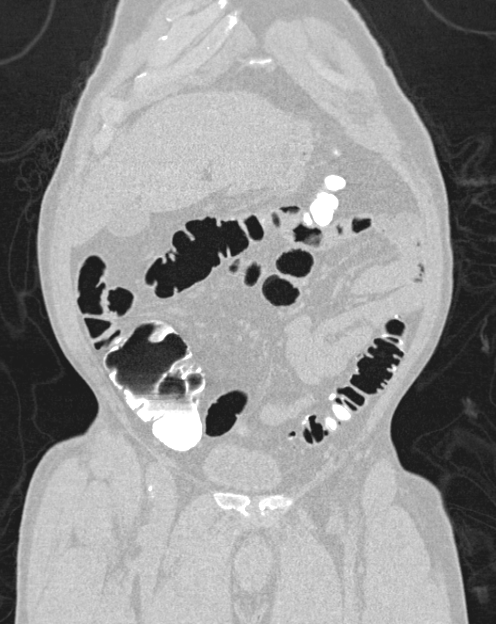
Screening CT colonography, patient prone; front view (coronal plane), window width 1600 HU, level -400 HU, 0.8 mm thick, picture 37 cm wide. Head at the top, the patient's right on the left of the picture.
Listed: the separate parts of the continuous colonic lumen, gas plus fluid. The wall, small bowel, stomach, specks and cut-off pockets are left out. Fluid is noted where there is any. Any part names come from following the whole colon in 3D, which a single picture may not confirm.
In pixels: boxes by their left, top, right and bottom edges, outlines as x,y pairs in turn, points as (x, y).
9 separate pieces of colon lumen.
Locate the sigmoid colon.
On the patient's left, outline (311,416,315,416,313,419,314,422,319,423,321,426,322,437,319,441,317,441,316,438,311,434,311,442,309,442,306,440,304,434,306,429,310,433,312,431,309,419,309,417), 0.8 cm wide; on the patient's left, (l=338, t=387, r=363, b=404), 0.7 cm wide; on the patient's left, outline (375,339,391,343,402,355,391,354,393,358,398,359,397,364,391,363,391,368,385,368,391,373,391,376,388,379,384,378,382,380,385,383,381,381,379,384,382,387,376,387,375,392,367,393,353,384,351,380,354,374,358,375,360,373,358,362,365,356,369,358,374,357,368,349,371,347,376,349,378,347,374,341), 1.9 cm wide, gas, with bright residue at its wall; on the patient's left, (l=386, t=320, r=403, b=334), 1.0 cm wide.
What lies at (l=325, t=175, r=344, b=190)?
Transverse colon, 1.2 cm wide, filled with fluid, tagged (1190 HU).
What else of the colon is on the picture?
Cecum near the ascending colon, on the patient's right, outline (156,322,171,326,174,332,169,333,180,337,186,347,187,356,165,371,168,376,177,375,179,379,187,371,198,371,203,380,202,388,191,397,200,436,189,449,174,449,154,433,154,422,138,415,136,406,129,403,130,396,114,384,105,363,107,355,115,347,120,349,138,327), 4.0 cm wide, both gas and fluid.
Transverse colon, on the patient's right, outline (206,218,214,219,217,227,222,225,222,221,236,221,247,245,234,255,227,245,226,255,218,251,218,264,213,265,203,278,181,290,174,286,170,296,158,296,156,279,152,283,146,280,149,269,159,258,164,265,166,254,175,261,178,252,173,244,174,235,182,231,193,241,195,236,186,224), 2.7 cm wide.
Transverse colon, near the midline, outline (252,215,260,225,262,230,262,236,259,239,255,239,250,235,248,227,245,223,245,221), 1.0 cm wide.
Transverse colon, on the patient's left, (l=304, t=192, r=337, b=224), 1.8 cm wide, fluid-filled, almost no gas, tagged (1190 HU).